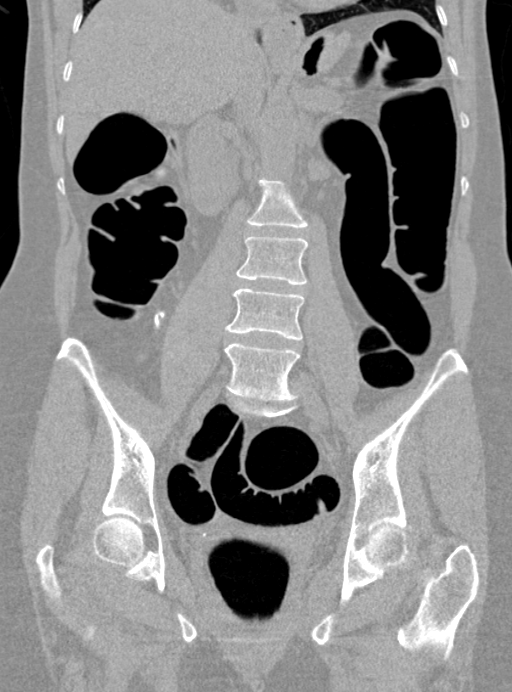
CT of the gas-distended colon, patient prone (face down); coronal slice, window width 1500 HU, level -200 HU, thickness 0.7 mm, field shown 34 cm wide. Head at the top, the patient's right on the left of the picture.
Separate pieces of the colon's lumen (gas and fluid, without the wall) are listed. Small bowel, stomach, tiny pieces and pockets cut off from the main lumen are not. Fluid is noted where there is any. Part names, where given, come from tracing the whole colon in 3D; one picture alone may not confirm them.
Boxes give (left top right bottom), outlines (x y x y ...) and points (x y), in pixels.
Colon lumen: 11 pieces.
1. Loop of colon, on the patient's right: (74 113 166 194); 4.2 cm wide.
2. Loop of colon, on the patient's right: (89 186 185 303); 3.7 cm wide.
3. Loop of colon, on the patient's right: outline (96 302 122 306 123 308 132 310 132 313 127 318 123 318 122 316 107 315 101 312 95 304); 0.8 cm wide.
4. Rectum, near the midline: (209 540 288 616); 4.3 cm wide.
5. Loop of colon, near the midline: (246 427 317 489); 4.0 cm wide.
6. Loop of colon, on the patient's left: outline (341 119 357 120 367 126 380 147 386 170 389 229 388 247 380 265 406 283 424 311 429 338 421 353 407 352 373 318 346 274 340 237 347 201 346 181 352 175 342 172 323 144 324 131); 3.1 cm wide.
7. Loop of colon, on the patient's left: (359 328 388 352); 1.3 cm wide.
8. Loop of colon, on the patient's left: (360 44 377 77); 0.8 cm wide.
9. Loop of colon, on the patient's left: (360 350 413 387); 2.2 cm wide.
10. Loop of colon, on the patient's left: (373 21 440 84); 2.8 cm wide.
11. Loop of colon, on the patient's left: (380 88 455 291); 4.6 cm wide.